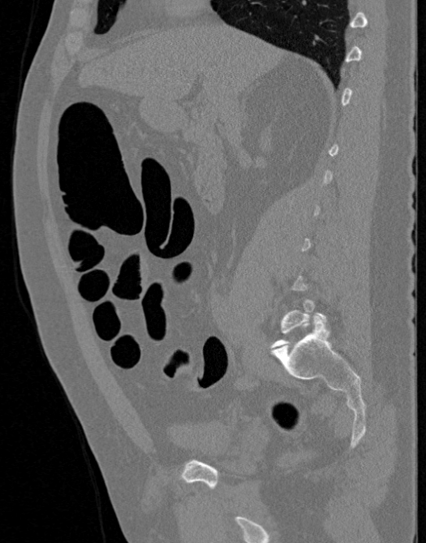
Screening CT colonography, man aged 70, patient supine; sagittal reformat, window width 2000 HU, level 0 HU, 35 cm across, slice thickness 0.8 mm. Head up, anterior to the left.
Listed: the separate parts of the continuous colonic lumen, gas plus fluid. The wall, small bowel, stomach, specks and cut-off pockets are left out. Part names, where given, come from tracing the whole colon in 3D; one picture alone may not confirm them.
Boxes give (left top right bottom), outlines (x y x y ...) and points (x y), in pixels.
The plane lies 3 cm right of the midline. The open lumen of the colon shows in 3 places.
1. Transverse colon: (57 102 142 234); 5.2 cm wide; gas-filled, no fluid.
2. Sigmoid colon: outline (177 351 186 354 187 361 181 362 178 365 176 365 172 376 170 376 165 372 164 369 173 361 174 354); 1.0 cm wide; no fluid.
3. Rectum near the sigmoid colon: (273 404 297 427); 1.6 cm wide; filled with gas.